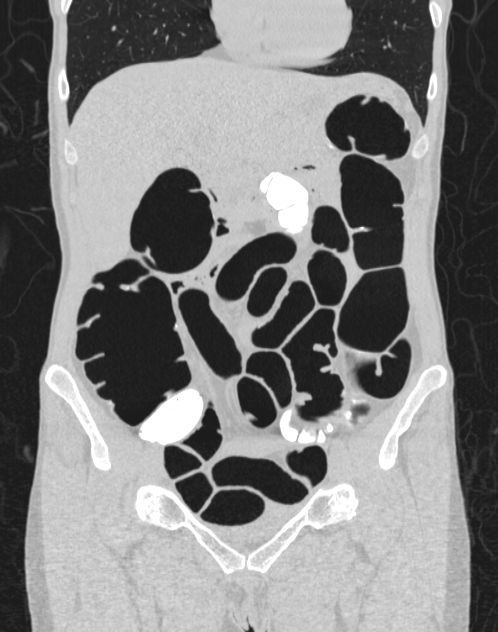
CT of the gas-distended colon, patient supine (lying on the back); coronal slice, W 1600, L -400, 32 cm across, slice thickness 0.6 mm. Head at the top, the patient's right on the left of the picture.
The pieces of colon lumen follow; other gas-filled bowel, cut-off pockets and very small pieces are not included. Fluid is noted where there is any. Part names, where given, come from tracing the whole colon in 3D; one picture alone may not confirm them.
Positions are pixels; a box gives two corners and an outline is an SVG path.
The open lumen of the colon shows in 10 places.
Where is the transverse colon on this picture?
On the patient's right, x1=131 y1=168 x2=213 y2=272, 4.5 cm wide; near the midline, x1=260 y1=174 x2=307 y2=231, 2.2 cm wide, filled with fluid, tagged bright, near 1420 HU; on the patient's left, outline M286 414L289 415L287 425L290 428L299 432H321L324 435V440L319 442H295L288 440L283 435L281 430V420L282 417Z, 0.9 cm wide, fluid for the most part; on the patient's left, x1=338 y1=268 x2=408 y2=351, 4.0 cm wide; on the patient's left, x1=340 y1=154 x2=402 y2=268, 3.5 cm wide.
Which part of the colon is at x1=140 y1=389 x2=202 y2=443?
Cecum, 2.4 cm wide, fluid-filled, almost no gas, contrast-tagged, about 1220 HU.
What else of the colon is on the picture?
Cecum near the ascending colon, on the patient's right, outline M129 259L147 273L130 283H120L118 288L138 293L142 281L150 277L162 281L175 318L172 330L177 333L183 352L174 361L185 362L190 375L184 387L166 390L162 394L165 398L135 425L123 420L116 413L114 402L98 393L106 381L94 383L86 373L85 364L105 353L81 359L76 353L78 331L89 328L101 316L96 313L78 324L88 290L105 288L103 283L94 282L96 275Z, 4.9 cm wide.
Sigmoid colon, on the patient's left, outline M321 309L333 311L331 330L336 353L332 356L329 352V342L324 345L314 342L311 348L314 352L325 354L328 359L329 363L321 366L319 371L338 376L342 385L341 399L337 408L309 420L301 416L299 409L313 397L305 390H297L291 359L282 349Z, 1.9 cm wide.
Splenic flexure, on the patient's left, x1=326 y1=96 x2=409 y2=158, 3.1 cm wide.
Sigmoid-descending junction, on the patient's left, outline M398 341H405L408 344L410 356L402 387L395 394L386 398H380L366 392L359 383L357 370L365 364L374 363V374L380 376L383 373L381 358L383 356L396 358L397 355L390 349Z, 1.6 cm wide.